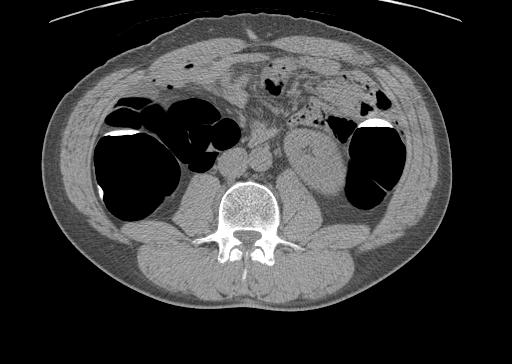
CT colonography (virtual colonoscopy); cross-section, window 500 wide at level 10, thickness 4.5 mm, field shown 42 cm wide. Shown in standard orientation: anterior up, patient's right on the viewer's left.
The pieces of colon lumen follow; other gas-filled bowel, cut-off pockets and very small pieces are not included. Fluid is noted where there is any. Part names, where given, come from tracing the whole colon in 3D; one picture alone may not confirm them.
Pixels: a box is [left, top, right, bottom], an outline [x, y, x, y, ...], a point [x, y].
Patient prone (face down): fluid settles along the anterior wall.
The slice lies about 4 cm above the top of the iliac crests. The open lumen of the colon shows in 3 places.
1. Ascending colon near the cecum, on the patient's right: [95, 130, 179, 219]; 5.8 cm wide; under 5% fluid, tagged (540 HU), up to 6 mm deep, fluid at [106, 130, 137, 136].
2. Descending colon, on the patient's left: outline [350, 164, 383, 192, 379, 201, 365, 207, 361, 207, 353, 203, 347, 193]; 2.3 cm wide.
3. Descending colon, on the patient's left: [350, 119, 404, 188]; 4.0 cm wide; fluid fills about 10%, tagged bright, near 1080 HU, up to 8 mm deep, fluid at [360, 119, 391, 128].